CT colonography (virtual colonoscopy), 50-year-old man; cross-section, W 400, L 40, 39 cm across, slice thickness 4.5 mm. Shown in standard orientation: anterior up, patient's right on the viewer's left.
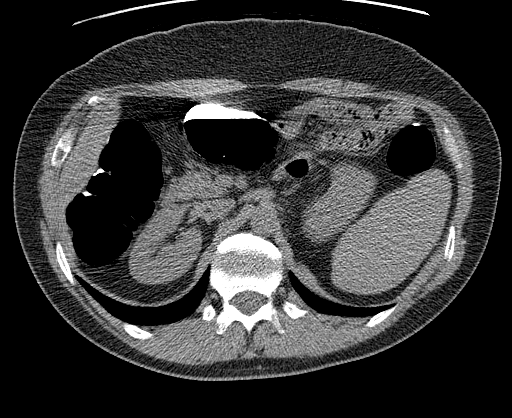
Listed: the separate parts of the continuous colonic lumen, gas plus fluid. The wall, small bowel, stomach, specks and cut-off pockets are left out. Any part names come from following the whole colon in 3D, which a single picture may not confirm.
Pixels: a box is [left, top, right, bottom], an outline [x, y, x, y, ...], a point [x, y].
Position: prone (face down), as the fluid layers on the anterior side.
Level: about 14 cm above the top of the iliac crests. The open lumen of the colon shows in 3 places.
1. Colon, on the patient's right: outline [129, 122, 138, 124, 148, 136, 148, 140, 134, 146, 151, 153, 154, 146, 158, 151, 161, 185, 155, 187, 156, 198, 148, 199, 153, 206, 147, 217, 140, 221, 132, 213, 126, 214, 135, 222, 134, 228, 118, 220, 131, 234, 127, 245, 107, 261, 87, 261, 77, 252, 75, 231, 67, 211, 70, 205, 74, 209, 77, 206, 78, 196, 98, 197, 97, 192, 88, 189, 92, 178, 101, 174, 113, 176, 111, 168, 103, 167, 109, 159, 101, 157, 116, 128]; 3.6 cm wide; gas, with bright residue at its wall.
2. Colon, near the midline: [185, 104, 270, 168]; 3.8 cm wide; about 20% fluid, tagged (1380 HU), up to 14 mm deep, fluid at [185, 104, 260, 122].
3. Colon, on the patient's left: [388, 126, 434, 174]; 3.2 cm wide; no fluid.
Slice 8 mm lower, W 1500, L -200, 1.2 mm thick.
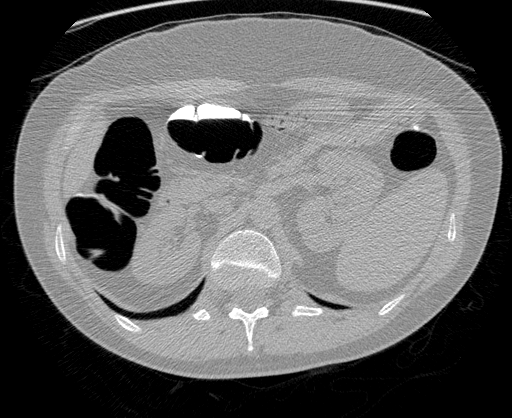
The open lumen of the colon shows in 4 places.
1. Colon, on the patient's right: outline [78, 197, 94, 199, 110, 211, 119, 225, 123, 215, 133, 221, 135, 237, 131, 255, 121, 268, 107, 270, 93, 262, 105, 253, 103, 248, 86, 248, 89, 254, 87, 257, 78, 251, 77, 237, 66, 211, 69, 201]; 3.1 cm wide; gas, with bright residue at its wall.
2. Colon, on the patient's right: [94, 117, 159, 216]; 4.0 cm wide; gas-filled, no fluid.
3. Colon, on the patient's right: [168, 104, 261, 162]; 3.7 cm wide; about 30% fluid, tagged (1380 HU), up to 15 mm deep, fluid at [169, 104, 252, 123].
4. Colon, on the patient's left: [391, 131, 435, 170]; 2.9 cm wide; gas-filled, no fluid.
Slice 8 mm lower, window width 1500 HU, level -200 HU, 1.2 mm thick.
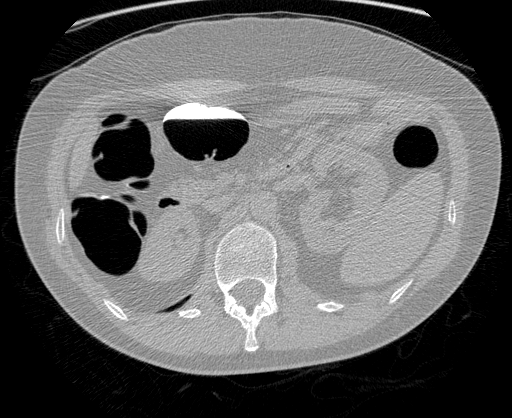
Colon lumen: 7 pieces.
1. Colon, on the patient's right: [72, 198, 140, 274]; 4.0 cm wide; gas only.
2. Colon, on the patient's right: [93, 119, 153, 180]; 3.5 cm wide; gas only.
3. Colon, on the patient's right: [102, 114, 124, 125]; 0.7 cm wide; no fluid.
4. Colon, on the patient's right: [130, 181, 147, 188]; 0.5 cm wide; filled with gas.
5. Colon, on the patient's right: [134, 212, 145, 235]; 0.7 cm wide; no fluid.
6. Colon, on the patient's right: [164, 103, 248, 160]; 4.0 cm wide; about 30% fluid, contrast-tagged, about 1530 HU, up to 14 mm deep, fluid at [165, 103, 243, 121].
7. Colon, on the patient's left: [393, 126, 437, 166]; 3.0 cm wide; filled with gas.